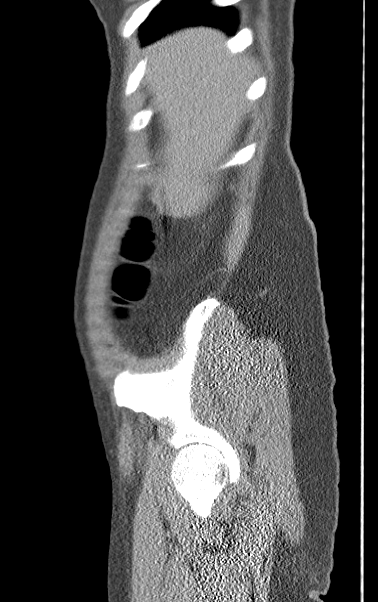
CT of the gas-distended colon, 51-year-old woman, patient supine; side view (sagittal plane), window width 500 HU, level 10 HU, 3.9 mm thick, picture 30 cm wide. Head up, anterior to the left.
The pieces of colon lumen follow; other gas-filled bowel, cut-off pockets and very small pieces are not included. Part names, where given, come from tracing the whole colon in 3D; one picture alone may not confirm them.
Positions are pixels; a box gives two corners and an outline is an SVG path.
The plane lies 11 cm right of the midline. Colon lumen: 3 pieces.
| Part | Place | Width | Content |
| --- | --- | --- | --- |
| colonic loop | x1=116 y1=266 x2=146 y2=298 | 2.3 cm | filled with gas |
| colonic loop | x1=126 y1=240 x2=150 y2=258 | 1.4 cm | filled with gas |
| colonic loop | x1=131 y1=231 x2=150 y2=239 | 0.6 cm | no fluid |